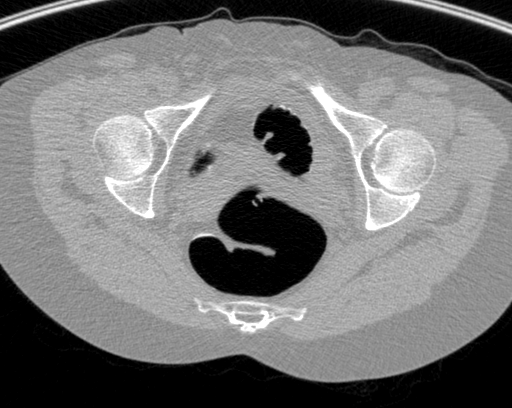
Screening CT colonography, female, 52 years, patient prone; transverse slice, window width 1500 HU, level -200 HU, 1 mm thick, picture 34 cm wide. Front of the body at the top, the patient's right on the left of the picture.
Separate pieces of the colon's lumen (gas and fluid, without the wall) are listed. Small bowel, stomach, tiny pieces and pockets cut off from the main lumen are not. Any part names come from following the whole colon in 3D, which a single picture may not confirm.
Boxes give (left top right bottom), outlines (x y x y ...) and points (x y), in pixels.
The slice lies about 12 cm below the top of the iliac crests. 2 separate pieces of colon lumen.
1. Rectum near the sigmoid colon, across the midline: outline (245 191 256 191 254 197 260 203 273 199 308 216 325 236 323 250 306 275 274 294 221 290 208 283 191 261 191 243 200 238 218 240 229 253 240 249 275 256 274 248 237 240 220 225 219 216 226 204); 3.3 cm wide; gas, with bright residue at its wall.
2. Sigmoid colon, near the midline: outline (267 109 288 112 289 116 299 120 298 125 305 130 309 140 306 144 311 150 308 153 311 160 306 164 307 170 295 174 279 163 287 155 286 153 281 150 273 153 265 146 266 142 274 136 272 130 266 130 261 138 255 135 257 120); 2.0 cm wide; filled with gas.
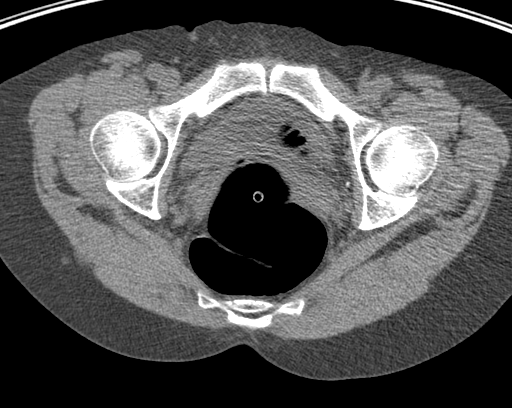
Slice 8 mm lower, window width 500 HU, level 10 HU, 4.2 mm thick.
Colon lumen: one piece.
1. Rectum near the sigmoid colon, across the midline: outline (259 165 273 171 282 186 283 198 276 206 295 205 309 214 322 227 325 244 312 270 285 290 258 294 221 291 202 278 192 263 191 247 196 240 207 240 265 272 275 268 270 260 226 244 210 228 213 210 227 182 239 171); 4.2 cm wide; gas only.
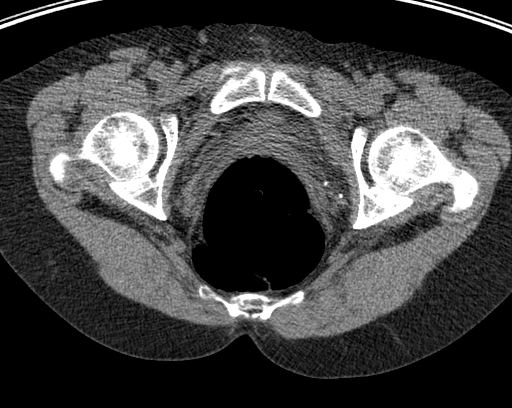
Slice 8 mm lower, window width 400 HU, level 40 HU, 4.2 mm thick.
Colon lumen: 2 pieces.
1. Rectosigmoid region: outline (199 249 209 251 262 286 240 289 236 287 227 288 213 283 200 272 195 263 194 256); 1.6 cm wide; gas-filled, no fluid.
2. Rectum, across the midline: (205 159 322 285); 5.2 cm wide; filled with gas.